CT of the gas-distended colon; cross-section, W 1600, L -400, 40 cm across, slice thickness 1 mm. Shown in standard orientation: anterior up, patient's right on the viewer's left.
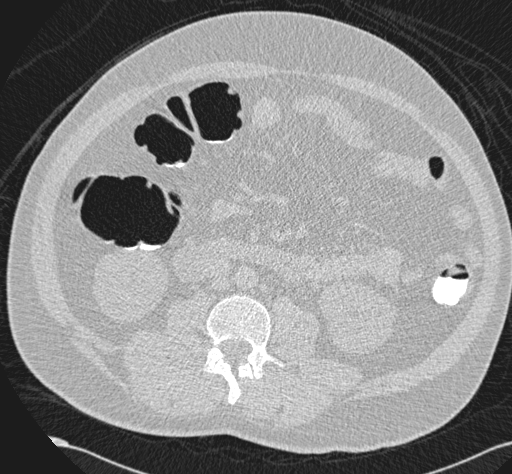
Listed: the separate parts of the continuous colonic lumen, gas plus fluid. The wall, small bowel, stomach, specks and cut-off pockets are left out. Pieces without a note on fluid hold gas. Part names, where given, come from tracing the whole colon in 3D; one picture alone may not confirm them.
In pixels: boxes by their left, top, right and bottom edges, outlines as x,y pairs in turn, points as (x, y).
Patient supine (lying on the back): fluid settles along the back wall.
Level: about 5 cm above the iliac crests. The open lumen of the colon shows in 6 places.
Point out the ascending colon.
On the patient's right, (l=74, t=179, r=88, b=200), 0.5 cm wide; hepatic flexure running into the ascending colon, on the patient's right, (l=81, t=176, r=178, b=250), 4.8 cm wide, 5% of it is fluid, tagged (640 HU), fluid at (l=124, t=240, r=160, b=250).
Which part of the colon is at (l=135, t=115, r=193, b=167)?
Transverse colon, 2.9 cm wide, 5% of it is fluid, contrast-tagged, about 370 HU, up to 7 mm deep, fluid at (l=165, t=159, r=184, b=167).
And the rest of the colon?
Transverse colon, on the patient's right, outline (173,97,178,97,181,100,192,130,188,128,174,115,169,108,167,104,168,100), 1.1 cm wide.
Transverse colon, near the midline, (l=189, t=82, r=240, b=143), 3.2 cm wide.
Descending colon, on the patient's left, (l=440, t=271, r=467, b=304), 1.8 cm wide, fluid fills about 90%, contrast-tagged, about 980 HU, up to 23 mm deep, fluid at (l=440, t=275, r=467, b=304).